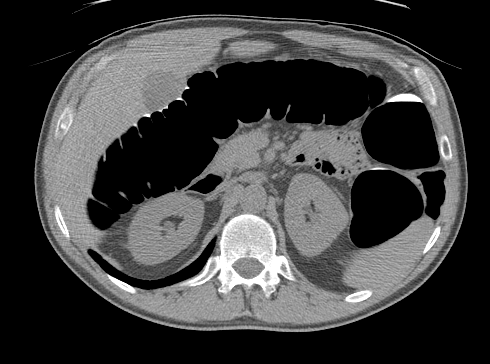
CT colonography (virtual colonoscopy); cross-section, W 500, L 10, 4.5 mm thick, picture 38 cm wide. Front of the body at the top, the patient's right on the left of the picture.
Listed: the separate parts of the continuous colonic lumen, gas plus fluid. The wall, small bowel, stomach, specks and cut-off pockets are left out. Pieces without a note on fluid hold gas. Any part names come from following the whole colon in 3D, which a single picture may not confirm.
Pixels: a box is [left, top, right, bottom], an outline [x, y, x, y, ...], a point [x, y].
Patient prone (face down): fluid settles along the front wall.
The slice lies about 12 cm above the iliac crests. The open lumen of the colon shows in 5 places.
| Part | Side | Place | Width | Content |
| --- | --- | --- | --- | --- |
| colon | on the patient's right | outline [92, 202, 107, 209, 113, 213, 115, 217, 107, 224, 103, 225, 98, 223, 92, 215] | 1.3 cm | gas |
| colon | across the midline | outline [299, 60, 362, 73, 362, 113, 341, 123, 327, 123, 324, 111, 318, 122, 291, 121, 290, 102, 280, 117, 267, 106, 258, 118, 237, 117, 225, 137, 211, 133, 213, 155, 181, 187, 173, 183, 172, 190, 154, 194, 145, 178, 149, 195, 139, 190, 138, 202, 114, 188, 129, 204, 122, 212, 94, 194, 116, 143, 123, 152, 123, 139, 134, 129, 139, 140, 144, 138, 139, 126, 144, 118, 153, 125, 152, 115, 165, 120, 164, 110, 175, 101, 187, 107, 183, 94, 194, 76, 211, 73, 216, 80, 221, 68, 234, 64] | 5.1 cm | gas, with bright residue at its wall |
| colon | on the patient's left | [351, 171, 421, 245] | 4.7 cm | gas |
| colon | on the patient's left | [362, 94, 437, 166] | 4.9 cm | about 5% fluid, tagged bright, near 930 HU, up to 8 mm deep, fluid at [388, 94, 421, 103] |
| colon | on the patient's left | [370, 78, 384, 104] | 1.1 cm | gas |